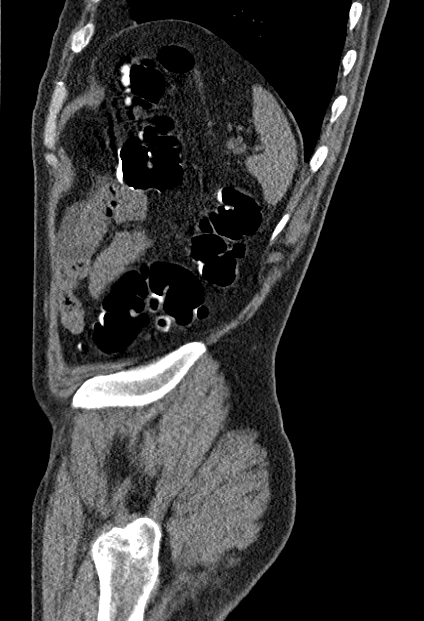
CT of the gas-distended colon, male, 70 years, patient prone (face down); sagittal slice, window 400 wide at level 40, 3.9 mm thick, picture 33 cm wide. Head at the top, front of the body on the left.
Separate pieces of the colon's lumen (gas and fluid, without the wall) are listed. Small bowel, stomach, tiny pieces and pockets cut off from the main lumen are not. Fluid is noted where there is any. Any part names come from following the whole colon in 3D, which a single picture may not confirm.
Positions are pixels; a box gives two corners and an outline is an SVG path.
The plane lies 11 cm left of the midline. Colon lumen: 7 pieces.
1. Sigmoid colon: outline M131 274L138 275L145 285L143 295L132 288L129 289L132 295L141 301L142 307L139 311L133 305L125 309L127 316L137 324L138 328L122 348L108 349L99 343L95 326L103 330L107 329L105 316H111L113 310L107 308L105 302L124 278Z; 2.2 cm wide; gas-filled; some tagged residue lies along the wall.
2. Transverse colon: outline M153 138L174 139L168 147L175 150L178 158L176 163L181 169L180 180L173 183L167 178L168 186L163 190L154 184L147 187L140 184L137 186L126 172L121 178L117 176L119 159L125 148L146 149L143 166L149 171L155 168L156 164L153 159H158L160 156L153 151H162L166 147L152 146L155 141Z; 1.9 cm wide; about 5% fluid, tagged (770 HU), up to 7 mm deep, fluid at x1=117 y1=159 x2=125 y2=178.
3. Transverse colon near the splenic flexure: outline M140 66L146 70L151 69L156 71L159 73L163 81L161 93L154 100L149 99L135 91L132 80H125L126 76L131 78L133 70Z; 2.1 cm wide; gas-filled; some tagged residue lies along the wall.
4. Sigmoid colon near the descending colon: outline M159 264L181 268L194 277L201 287V300L190 308V314L185 323H181L180 317L170 314L166 309L171 283L166 282L159 294L152 289L150 279L152 268Z; 2.5 cm wide; gas-filled; some tagged residue lies along the wall.
5. Splenic flexure: x1=161 y1=48 x2=190 y2=70; 1.6 cm wide.
6. Descending colon: outline M202 236H214L222 241L225 247L213 254L217 258H223L237 244L243 247L242 255H234L232 258L234 262L232 278L227 284L214 282L204 276V267L207 265V262L196 257L193 252L195 240Z; 2.0 cm wide; gas, with bright residue at its wall.
7. Descending colon: outline M226 190L249 199L257 207L260 217L252 232H242L238 237L232 238L217 231L212 216L220 214V207L226 212L229 210L232 212L236 209L234 204L219 199V194H223Z; 2.1 cm wide; almost all gas.